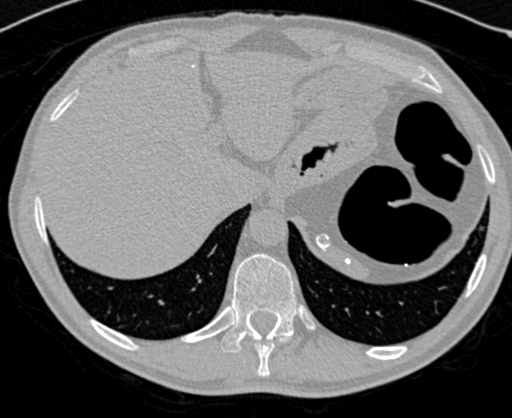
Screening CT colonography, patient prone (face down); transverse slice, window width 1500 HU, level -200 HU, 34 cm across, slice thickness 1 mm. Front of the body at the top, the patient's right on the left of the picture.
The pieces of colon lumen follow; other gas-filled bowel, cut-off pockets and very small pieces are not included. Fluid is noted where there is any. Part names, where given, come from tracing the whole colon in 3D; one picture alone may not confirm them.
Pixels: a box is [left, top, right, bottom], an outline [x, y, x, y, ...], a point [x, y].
Height: about 19 cm above the iliac crests. The open lumen of the colon shows in 2 places.
Descending colon running into the left colic (splenic) flexure, on the patient's left, at outline [373, 166, 396, 169, 408, 183, 409, 195, 387, 200, 389, 207, 418, 204, 449, 223, 447, 237, 422, 260, 382, 261, 357, 249, 343, 236, 338, 218, 342, 203, 358, 178]: 3.8 cm wide. Left colic (splenic) flexure, on the patient's left, at outline [422, 102, 440, 107, 471, 151, 466, 164, 449, 152, 440, 154, 444, 161, 462, 170, 459, 189, 452, 200, 422, 185, 415, 164, 403, 156, 396, 144, 401, 112]: 3.6 cm wide.